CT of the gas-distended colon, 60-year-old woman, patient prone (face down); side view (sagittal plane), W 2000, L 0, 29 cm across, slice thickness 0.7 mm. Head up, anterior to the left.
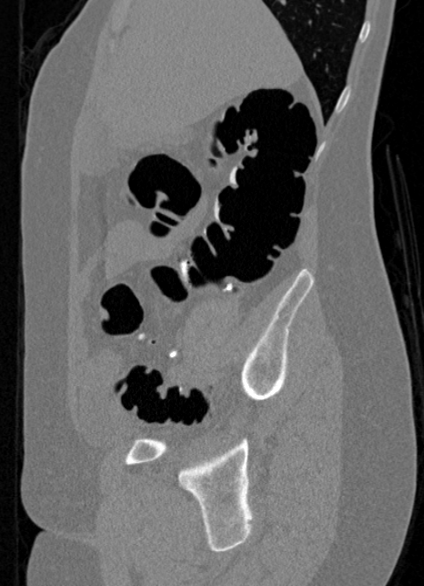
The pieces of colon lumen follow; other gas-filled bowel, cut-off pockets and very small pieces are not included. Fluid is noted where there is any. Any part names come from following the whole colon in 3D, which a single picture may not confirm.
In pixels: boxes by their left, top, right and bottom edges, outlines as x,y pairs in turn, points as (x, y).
The plane lies 7 cm right of the midline. 6 separate pieces of colon lumen.
1. Colon: (l=101, t=284, r=142, b=334); 2.2 cm wide.
2. Colon: outline (137,366,143,366,145,374,153,370,159,373,161,383,154,389,159,399,165,399,170,388,177,387,179,396,186,399,192,389,196,389,207,406,200,421,195,418,190,424,185,424,181,419,175,421,170,417,162,422,147,421,139,417,136,404,129,410,126,408,122,403,122,395,128,388,125,380); 1.9 cm wide.
3. Colon: (l=129, t=154, r=200, b=214); 2.4 cm wide.
4. Colon: (l=151, t=222, r=168, b=235); 0.8 cm wide.
5. Colon: (l=156, t=213, r=176, b=225); 0.4 cm wide.
6. Colon: outline (261,89,288,92,287,108,304,105,314,125,309,162,302,172,292,170,304,182,300,211,288,214,299,219,293,240,283,248,273,244,279,254,266,255,271,266,256,279,225,275,195,286,189,274,181,274,180,264,200,272,192,250,197,237,217,256,207,235,214,222,231,239,235,228,220,218,219,194,227,186,239,187,231,181,233,167,243,170,243,160,259,151,254,145,248,149,258,141,255,128,251,134,246,128,243,143,237,138,237,148,226,151,217,124,229,108,239,112,244,99); 4.1 cm wide; under 5% fluid, tagged bright, near 640 HU, up to 6 mm deep, fluid at (l=231, t=166, r=239, b=184) and (l=180, t=264, r=189, b=275).